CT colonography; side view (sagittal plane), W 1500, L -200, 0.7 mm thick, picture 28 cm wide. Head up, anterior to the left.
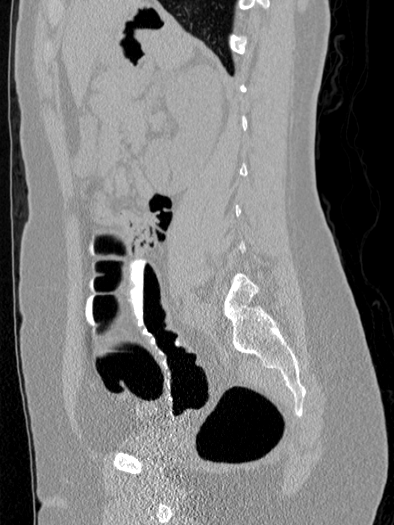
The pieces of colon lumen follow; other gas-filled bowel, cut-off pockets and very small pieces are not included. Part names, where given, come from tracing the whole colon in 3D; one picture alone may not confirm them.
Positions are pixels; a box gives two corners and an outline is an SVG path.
Position: prone (face down), as the fluid layers on the front side.
The plane lies 3 cm left of the midline. 6 separate pieces of colon lumen.
1. Transverse colon: x1=86 y1=295 x2=116 y2=327; 1.8 cm wide; 25% of it is fluid, contrast-tagged, about 830 HU, up to 7 mm deep, fluid at x1=86 y1=295 x2=95 y2=325.
2. Transverse colon: x1=90 y1=261 x2=120 y2=291; 1.2 cm wide; about 5% fluid, contrast-tagged, about 490 HU, up to 4 mm deep, fluid at x1=90 y1=279 x2=94 y2=289.
3. Transverse colon: x1=95 y1=237 x2=124 y2=254; 1.1 cm wide; no fluid.
4. Transverse colon: outline M126 345L142 347L159 367L163 381L158 398L157 396L152 399L150 396L149 400L143 399L132 392L121 378L118 385L122 390L119 392L111 391L105 385L97 369V359L113 353H132V350H127Z; 2.6 cm wide; filled with gas.
5. Sigmoid colon near the descending colon: outline M135 261L148 264L155 274L158 300L164 312L163 329L176 335L173 344L194 354V365L203 371L207 398L199 408L188 407L175 415L170 407L173 379L171 370L163 363L167 355L161 354V348L143 332L144 327L138 324L129 299L132 288L130 268Z; 2.5 cm wide; fluid fills about 20%, tagged (800 HU), fluid at outline M135 261H143L146 264L144 266L143 274V321L148 332L155 337L156 344L152 343L150 336L143 332L144 327L138 324V319L129 299V292L132 288L130 268L131 264Z and x1=163 y1=358 x2=169 y2=369.
6. Rectum: x1=196 y1=387 x2=283 y2=463; 4.8 cm wide; gas only.